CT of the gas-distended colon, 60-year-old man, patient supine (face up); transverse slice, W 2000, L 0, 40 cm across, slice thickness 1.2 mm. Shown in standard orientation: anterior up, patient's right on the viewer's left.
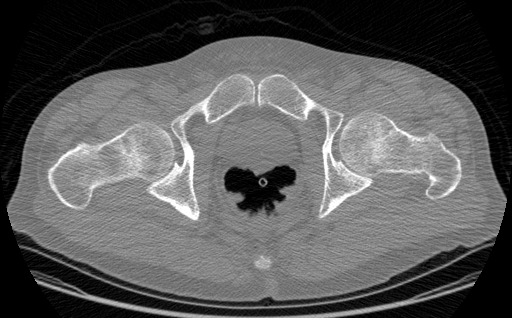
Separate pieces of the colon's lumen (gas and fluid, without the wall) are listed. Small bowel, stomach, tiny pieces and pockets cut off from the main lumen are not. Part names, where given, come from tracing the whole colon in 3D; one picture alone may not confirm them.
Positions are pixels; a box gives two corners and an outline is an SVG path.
Level: about 16 cm below the iliac crests. The open lumen of the colon shows in one place.
1. Rectum, near the midline: outline M282 166L293 170L294 179L290 184L276 186L279 194L284 196L281 200L274 198L271 201L272 208L266 201L265 205L263 202L260 207L255 209L256 211L248 207L243 209L238 204L245 199V193L229 190L226 187V173L234 168L241 169L243 172H251L255 177L261 176L257 183L263 188L268 183L263 175Z; 1.7 cm wide; gas only.